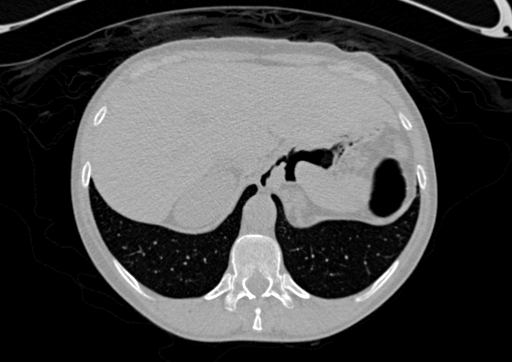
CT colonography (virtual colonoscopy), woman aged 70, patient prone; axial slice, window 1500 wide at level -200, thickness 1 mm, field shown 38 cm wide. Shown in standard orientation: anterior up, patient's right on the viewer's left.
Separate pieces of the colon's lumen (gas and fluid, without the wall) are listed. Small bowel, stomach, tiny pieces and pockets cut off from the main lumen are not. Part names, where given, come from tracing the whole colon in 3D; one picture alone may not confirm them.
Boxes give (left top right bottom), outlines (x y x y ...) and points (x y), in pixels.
Height: about 16 cm above the iliac crests. Colon lumen: one piece.
| Part | Side | Place | Width | Content |
| --- | --- | --- | --- | --- |
| splenic flexure | on the patient's left | (370 159 404 216) | 2.3 cm | gas-filled, no fluid |
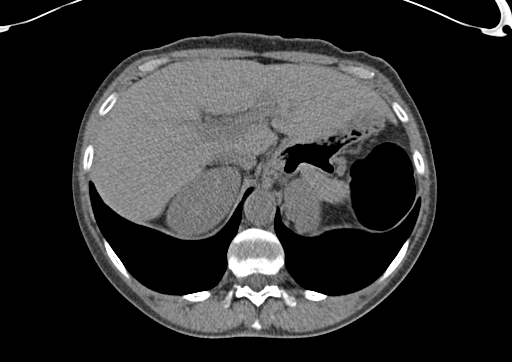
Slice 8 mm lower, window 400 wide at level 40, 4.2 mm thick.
The open lumen of the colon shows in one place.
| Part | Side | Place | Width | Content |
| --- | --- | --- | --- | --- |
| splenic flexure | on the patient's left | (353 145 413 227) | 4.4 cm | filled with gas |
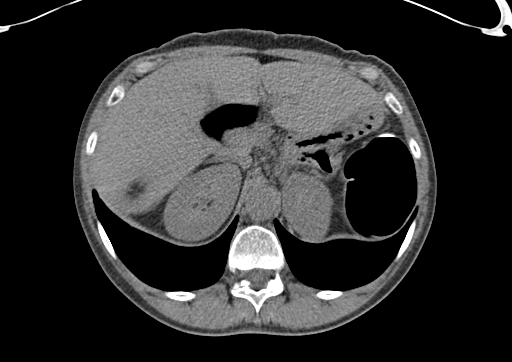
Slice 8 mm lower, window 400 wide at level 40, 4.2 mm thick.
The open lumen of the colon shows in 2 places.
| Part | Side | Place | Width | Content |
| --- | --- | --- | --- | --- |
| transverse colon | near the midline | outline (227 107 241 107 248 110 248 114 239 123 216 125 216 127 213 128 211 123 215 120 214 118) | 1.3 cm | filled with gas |
| splenic flexure | on the patient's left | (346 138 415 234) | 4.5 cm | gas-filled; some tagged residue lies along the wall |